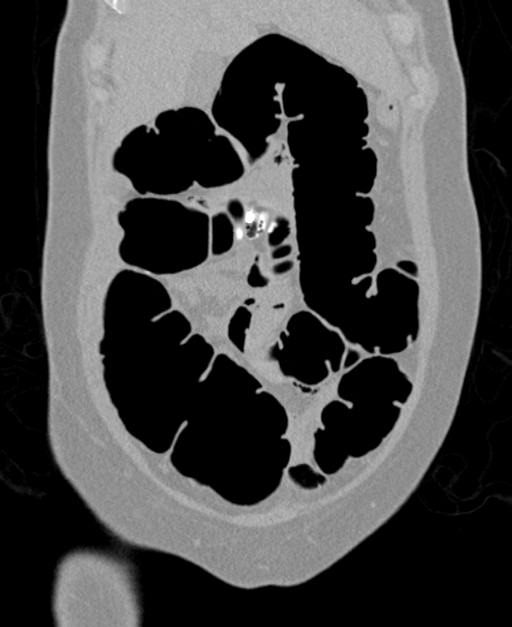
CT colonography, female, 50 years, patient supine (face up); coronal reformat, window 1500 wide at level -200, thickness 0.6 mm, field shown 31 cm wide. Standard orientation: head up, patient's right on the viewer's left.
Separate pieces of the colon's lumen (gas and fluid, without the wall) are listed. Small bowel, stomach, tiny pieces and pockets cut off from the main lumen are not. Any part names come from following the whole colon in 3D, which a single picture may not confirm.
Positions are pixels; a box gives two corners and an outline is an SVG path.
Colon lumen: 10 pieces.
1. Colon, on the patient's right: outline M125 270L148 276L165 289L170 305L151 317V322L172 312L180 313L190 329L178 344L199 335L212 348L198 382L208 376L216 358L224 355L259 383L255 394L266 392L283 408L286 427L279 437L288 442V459L278 484L261 500L232 502L209 484L178 470L171 456L188 424L186 419L178 426L167 449L159 453L127 429L106 385L105 355L101 352L110 285Z; 5.9 cm wide; gas only.
2. Colon, on the patient's right: x1=114 y1=107 x2=242 y2=193; 3.8 cm wide; no fluid.
3. Colon, on the patient's right: x1=119 y1=198 x2=207 y2=273; 4.4 cm wide; gas only.
4. Colon, on the patient's left: outline M270 34L343 69L365 96L367 132L360 148L374 154L375 175L369 191L354 195L372 203L364 228L374 239L375 262L350 283L369 276L366 299L378 294L377 278L384 270L417 285L416 334L406 335L402 350L381 352L378 344L366 350L304 299L293 195V171L300 164L290 150L288 124L305 115L286 114V83L273 85L272 99L280 109L273 116L279 123L257 157L215 119L212 108L228 66Z; 4.3 cm wide; gas-filled, no fluid.
5. Colon, near the midline: x1=213 y1=214 x2=232 y2=253; 1.2 cm wide; filled with gas.
6. Colon, near the midline: x1=229 y1=202 x2=242 y2=217; 0.8 cm wide; no fluid.
7. Colon, on the patient's left: x1=270 y1=220 x2=288 y2=244; 0.8 cm wide; no fluid.
8. Colon, on the patient's left: outline M300 312L313 315L327 330L335 332L343 344L336 371H333L331 361L325 359L326 376L314 384L285 374L279 360L272 355L276 344L280 351L284 347L280 336L282 332L286 336L290 334L288 322L294 314Z; 2.7 cm wide; filled with gas.
9. Colon, on the patient's left: outline M372 357L394 361L411 385L409 393L403 402L391 401L399 409L398 414L376 446L356 457L348 454L335 471L325 472L314 453L315 433L326 428L323 409L332 401H339L348 409L353 407L351 400L339 394L341 379Z; 3.0 cm wide; no fluid.
10. Colon, on the patient's left: x1=398 y1=261 x2=415 y2=273; 0.6 cm wide; filled with gas.